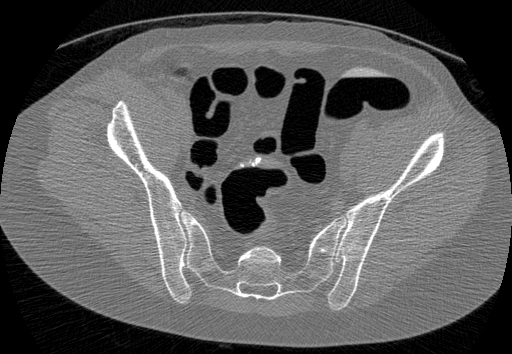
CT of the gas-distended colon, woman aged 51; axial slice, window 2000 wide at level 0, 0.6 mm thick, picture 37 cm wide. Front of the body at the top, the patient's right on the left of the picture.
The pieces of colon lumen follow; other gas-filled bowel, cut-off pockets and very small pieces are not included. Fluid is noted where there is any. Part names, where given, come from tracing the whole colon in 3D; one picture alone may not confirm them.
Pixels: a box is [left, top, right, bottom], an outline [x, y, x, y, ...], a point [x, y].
Position: prone (face down), as the fluid layers on the front side.
Height: about 6 cm below the iliac crests. Colon lumen: 2 pieces.
1. Sigmoid colon, near the midline: outline [254, 157, 260, 157, 263, 162, 278, 163, 286, 180, 278, 186, 270, 185, 263, 195, 255, 196, 254, 200, 264, 217, 257, 222, 257, 227, 243, 233, 236, 230, 239, 228, 233, 228, 226, 218, 221, 188, 237, 165]; 2.6 cm wide; fluid fills about 15%, contrast-tagged, about 200 HU, up to 10 mm deep, fluid at [235, 157, 280, 170].
2. Sigmoid colon, on the patient's left: [325, 68, 408, 118]; 2.5 cm wide; 10% of it is fluid, tagged bright, near 370 HU, up to 8 mm deep, fluid at [341, 68, 391, 78].
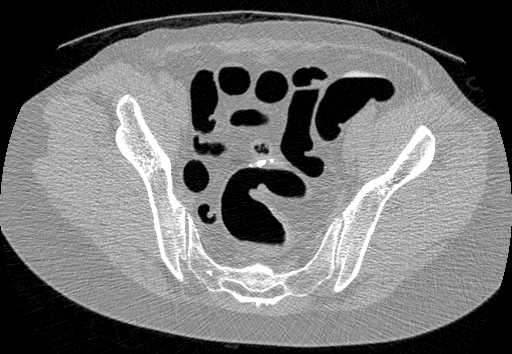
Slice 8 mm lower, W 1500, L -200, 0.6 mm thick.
The open lumen of the colon shows in 2 places.
1. Sigmoid colon near the rectum, near the midline: outline [270, 157, 279, 161, 283, 172, 299, 178, 304, 187, 303, 194, 278, 194, 263, 182, 249, 188, 247, 194, 264, 205, 280, 223, 283, 240, 276, 243, 241, 239, 233, 235, 224, 223, 223, 194, 229, 180, 238, 171]; 3.0 cm wide; fluid fills about 10%, near 200 HU, up to 10 mm deep, fluid at [245, 157, 283, 170].
2. Sigmoid colon, on the patient's left: outline [351, 72, 382, 75, 391, 83, 393, 92, 383, 100, 371, 96, 346, 120, 337, 123, 339, 131, 335, 137, 325, 139, 316, 125, 319, 105, 330, 85]; 2.6 cm wide; about 5% fluid, tagged (300 HU), up to 5 mm deep, fluid at [343, 72, 384, 78].
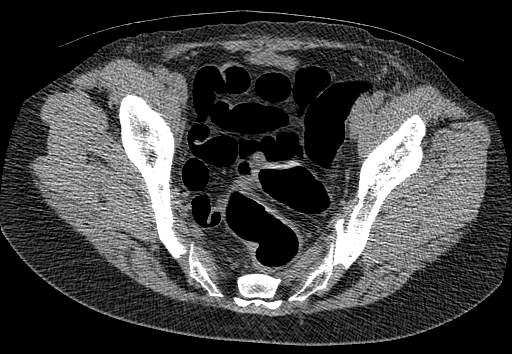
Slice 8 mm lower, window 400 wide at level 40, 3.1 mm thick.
The open lumen of the colon shows in 3 places.
1. Sigmoid colon near the rectum, near the midline: outline [235, 196, 244, 197, 259, 205, 266, 214, 292, 232, 296, 248, 286, 261, 260, 261, 257, 257, 260, 246, 258, 239, 242, 236, 230, 224, 227, 214]; 2.6 cm wide.
2. Sigmoid colon, near the midline: [259, 167, 327, 211]; 2.7 cm wide.
3. Sigmoid colon, on the patient's left: outline [354, 83, 359, 86, 342, 120, 341, 142, 332, 151, 327, 163, 313, 159, 307, 152, 306, 141, 306, 117, 310, 106, 330, 88]; 2.7 cm wide.